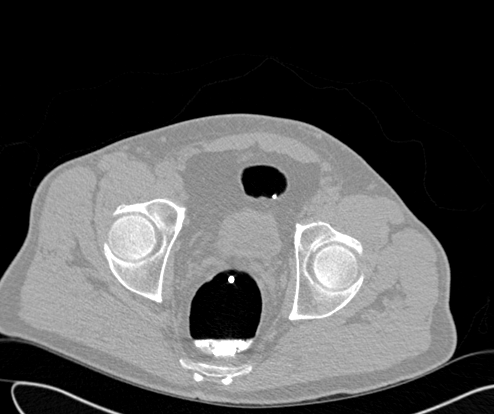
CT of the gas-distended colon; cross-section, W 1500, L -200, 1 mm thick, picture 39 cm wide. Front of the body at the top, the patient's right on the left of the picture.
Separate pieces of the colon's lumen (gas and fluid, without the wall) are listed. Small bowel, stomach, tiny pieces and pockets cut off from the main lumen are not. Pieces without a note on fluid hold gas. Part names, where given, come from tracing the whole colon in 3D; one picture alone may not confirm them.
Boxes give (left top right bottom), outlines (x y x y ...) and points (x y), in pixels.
The fluid lies against the posterior wall of the bowel, so the patient is supine (lying on the back).
Level: about 14 cm below the top of the iliac crests. Colon lumen: 2 pieces.
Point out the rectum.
(190 270 261 355), 5.4 cm wide, fluid fills about 15%, contrast-tagged, about 1110 HU, up to 15 mm deep, fluid at (194 337 252 355).
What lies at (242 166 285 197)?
Sigmoid colon, 2.3 cm wide.
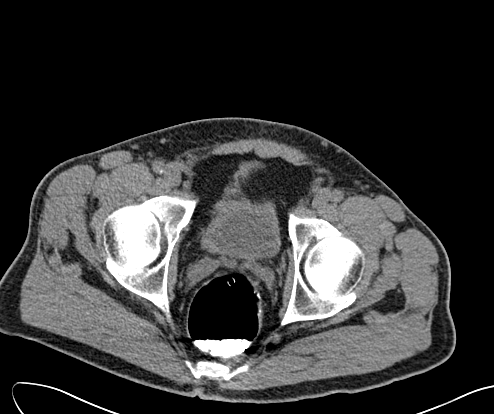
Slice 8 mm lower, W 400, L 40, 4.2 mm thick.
The open lumen of the colon shows in one place.
1. Rectum: (189 278 256 355); 5.1 cm wide; about 20% fluid, contrast-tagged, about 1370 HU, up to 16 mm deep, fluid at (194 336 250 355).
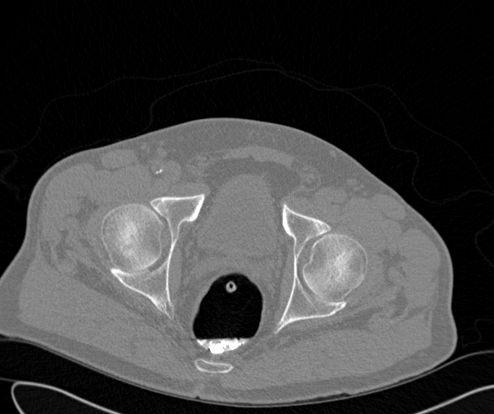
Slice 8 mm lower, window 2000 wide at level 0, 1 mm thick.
One piece of colon lumen.
1. Rectum: (193 275 261 353); 4.7 cm wide; 15% of it is fluid, contrast-tagged, about 1040 HU, up to 13 mm deep, fluid at (197 337 250 353).